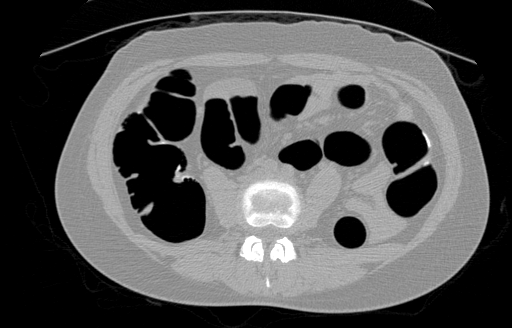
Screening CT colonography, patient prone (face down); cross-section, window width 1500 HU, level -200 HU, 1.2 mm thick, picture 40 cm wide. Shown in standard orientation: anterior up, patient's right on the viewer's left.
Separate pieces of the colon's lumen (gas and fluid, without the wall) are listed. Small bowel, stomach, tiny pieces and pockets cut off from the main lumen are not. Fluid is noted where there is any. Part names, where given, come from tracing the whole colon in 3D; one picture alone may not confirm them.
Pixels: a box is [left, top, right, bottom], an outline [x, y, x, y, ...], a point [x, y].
Height: about 3 cm above the top of the iliac crests. Colon lumen: 5 pieces.
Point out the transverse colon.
On the patient's left, [383, 122, 426, 173], 3.2 cm wide, gas-filled; some tagged residue lies along the wall; on the patient's left, [386, 166, 436, 216], 2.8 cm wide.
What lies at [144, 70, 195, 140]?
Cecum near the ascending colon, 3.1 cm wide.
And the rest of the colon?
Ascending colon near the cecum, on the patient's right, outline [133, 113, 141, 114, 155, 132, 158, 140, 147, 138, 149, 145, 171, 145, 183, 153, 184, 169, 180, 170, 179, 163, 171, 180, 180, 184, 191, 179, 202, 189, 204, 224, 198, 235, 175, 242, 166, 240, 141, 218, 151, 212, 154, 202, 139, 211, 134, 208, 131, 197, 135, 193, 129, 193, 127, 181, 139, 173, 122, 175, 113, 153, 116, 135, 125, 130, 122, 124], 4.1 cm wide, gas, with bright residue at its wall.
Descending colon, on the patient's left, [334, 217, 365, 247], 2.3 cm wide.